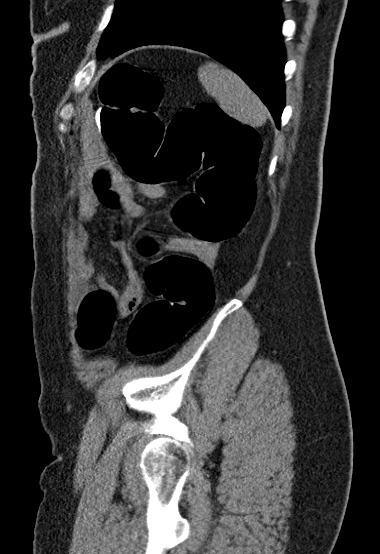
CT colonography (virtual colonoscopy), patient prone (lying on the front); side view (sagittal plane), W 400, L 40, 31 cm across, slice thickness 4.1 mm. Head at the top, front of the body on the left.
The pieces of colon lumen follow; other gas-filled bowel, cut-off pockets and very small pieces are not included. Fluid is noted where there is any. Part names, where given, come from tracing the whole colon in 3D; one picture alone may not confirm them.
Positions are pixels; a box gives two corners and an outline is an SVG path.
The plane lies 11 cm left of the midline. The open lumen of the colon shows in 6 places.
Sigmoid colon at x1=77 y1=293 x2=113 y2=345: 2.8 cm wide. Descending colon near the splenic flexure at outline M203 104H212L240 126L251 128L260 141L250 213L234 234L217 240L193 234L176 217L178 206L189 196L207 205L196 186L216 165L204 166V149L199 153L198 167L182 177L140 180L127 171L98 130L96 120L97 111L103 108L125 110L129 115H153L162 128L151 156L154 160L176 117Z: 4.1 cm wide, under 5% fluid, tagged bright, near 630 HU, up to 6 mm deep, fluid at x1=96 y1=109 x2=102 y2=127. Transverse colon at x1=97 y1=178 x2=106 y2=192: 0.8 cm wide. Splenic flexure at x1=100 y1=64 x2=161 y2=109: 3.2 cm wide. Transverse colon at x1=102 y1=194 x2=113 y2=203: 0.6 cm wide. Descending colon near the sigmoid colon at outline M168 257L188 258L191 263L202 264L212 288V301L193 324L170 343L150 350H135L129 334L144 307L157 301L173 309L175 305L185 307L190 303L186 298L165 296L169 289L166 286L155 292L147 281L148 270Z: 3.6 cm wide.